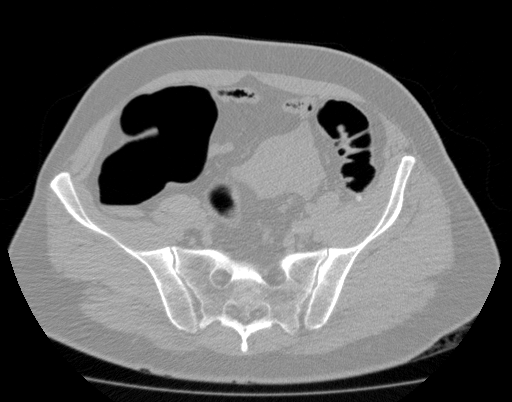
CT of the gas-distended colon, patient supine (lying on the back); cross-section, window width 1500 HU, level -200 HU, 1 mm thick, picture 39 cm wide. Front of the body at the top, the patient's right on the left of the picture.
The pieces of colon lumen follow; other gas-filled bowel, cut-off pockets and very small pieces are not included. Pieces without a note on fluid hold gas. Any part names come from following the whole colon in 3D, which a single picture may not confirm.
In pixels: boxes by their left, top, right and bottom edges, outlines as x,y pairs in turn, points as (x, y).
Level: about 7 cm below the top of the iliac crests. The open lumen of the colon shows in 5 places.
Cecum, on the patient's right, at (l=99, t=86, r=216, b=208): 4.5 cm wide, almost all gas. Sigmoid colon, on the patient's right, at (l=212, t=192, r=230, b=210): 1.1 cm wide. Sigmoid colon, on the patient's left, at outline (331,100,346,102,353,106,365,117,367,126,349,135,345,125,339,123,335,127,338,137,332,137,318,119,319,112,326,103): 1.8 cm wide. Sigmoid colon near the descending colon, on the patient's left, at outline (363,151,367,151,369,153,368,164,373,168,373,173,372,177,360,190,354,190,349,185,347,185,355,178,352,175,344,175,342,168,345,164,351,163,355,160,351,157,348,157,349,156): 1.5 cm wide. Sigmoid colon, on the patient's left, at (l=352, t=134, r=369, b=147): 0.8 cm wide.